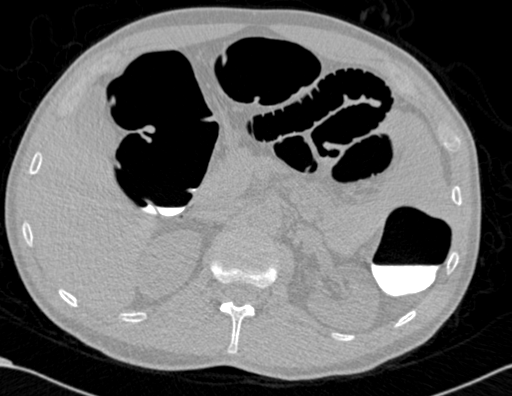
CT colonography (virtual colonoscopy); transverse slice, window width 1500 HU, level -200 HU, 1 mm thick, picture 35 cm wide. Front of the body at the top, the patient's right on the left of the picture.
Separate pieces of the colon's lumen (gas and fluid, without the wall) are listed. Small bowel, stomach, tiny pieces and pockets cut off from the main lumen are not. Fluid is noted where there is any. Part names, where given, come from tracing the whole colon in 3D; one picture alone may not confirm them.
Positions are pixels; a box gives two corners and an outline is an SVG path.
Patient supine (lying on the back): fluid settles along the posterior wall.
Level: about 11 cm above the iliac crests. The open lumen of the colon shows in 3 places.
| Part | Side | Place | Width | Content |
| --- | --- | --- | --- | --- |
| right colic (hepatic) flexure running into the ascending colon | on the patient's right | x1=107 y1=51 x2=217 y2=215 | 4.9 cm | a little fluid, contrast-tagged, about 920 HU, up to 9 mm deep, fluid at x1=141 y1=203 x2=184 y2=215 |
| transverse colon | near the midline | x1=215 y1=38 x2=320 y2=104 | 4.0 cm | gas |
| descending colon | on the patient's left | x1=372 y1=207 x2=450 y2=295 | 4.5 cm | fluid fills about 35%, tagged bright, near 1100 HU, up to 23 mm deep, fluid at x1=372 y1=262 x2=439 y2=295 |